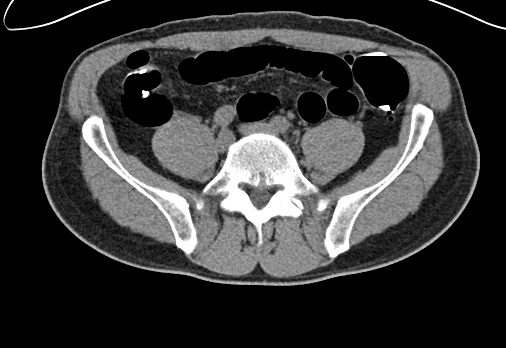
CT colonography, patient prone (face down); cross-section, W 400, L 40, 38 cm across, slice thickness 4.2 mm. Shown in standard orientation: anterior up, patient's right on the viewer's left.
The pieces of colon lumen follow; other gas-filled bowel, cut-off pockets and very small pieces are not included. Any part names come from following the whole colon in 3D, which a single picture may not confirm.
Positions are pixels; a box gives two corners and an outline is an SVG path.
Height: about 3 cm below the iliac crests. 2 separate pieces of colon lumen.
1. Cecum, on the patient's right: outline M153 96L163 99L170 108V112L167 118L160 123L156 124L143 121L132 114L127 108V103L131 106L137 107L142 102Z; 1.9 cm wide; no fluid.
2. Junction of the sigmoid and descending colon, on the patient's left: x1=354 y1=52 x2=406 y2=108; 3.2 cm wide; about 5% fluid, tagged (620 HU), up to 4 mm deep, fluid at x1=367 y1=52 x2=386 y2=56.